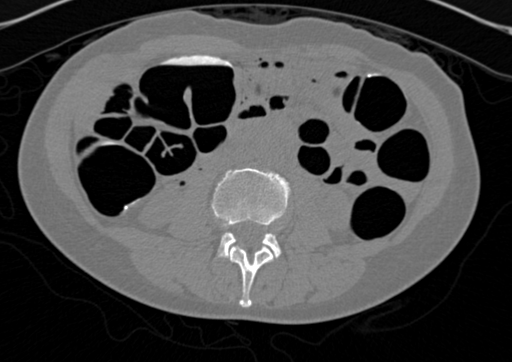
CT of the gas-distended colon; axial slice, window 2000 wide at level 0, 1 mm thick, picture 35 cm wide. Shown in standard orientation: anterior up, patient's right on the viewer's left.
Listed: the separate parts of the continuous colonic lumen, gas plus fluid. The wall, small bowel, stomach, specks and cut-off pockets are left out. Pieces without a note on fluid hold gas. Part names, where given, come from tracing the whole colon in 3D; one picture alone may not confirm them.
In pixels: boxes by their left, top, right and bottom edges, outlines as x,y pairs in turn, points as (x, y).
The fluid lies against the front wall of the bowel, so the patient is prone (lying on the front).
The slice lies about 4 cm above the iliac crests. The open lumen of the colon shows in 7 places.
Ascending colon, on the patient's right, at (l=77, t=137, r=96, b=151): 0.6 cm wide. Ascending colon, on the patient's right, at (l=78, t=146, r=154, b=215): 4.1 cm wide, gas-filled; some tagged residue lies along the wall. Transverse colon, on the patient's right, at (l=135, t=55, r=234, b=128): 2.9 cm wide, fluid fills about 10%, tagged (730 HU), up to 9 mm deep, fluid at (l=162, t=55, r=231, b=67). Transverse colon, on the patient's left, at (l=343, t=77, r=358, b=111): 0.7 cm wide. Descending colon, on the patient's left, at (l=351, t=187, r=404, b=239): 3.2 cm wide. Transverse colon, on the patient's left, at (l=355, t=74, r=405, b=130): 3.1 cm wide. Transverse colon, on the patient's left, at (l=378, t=130, r=428, b=180): 3.1 cm wide.